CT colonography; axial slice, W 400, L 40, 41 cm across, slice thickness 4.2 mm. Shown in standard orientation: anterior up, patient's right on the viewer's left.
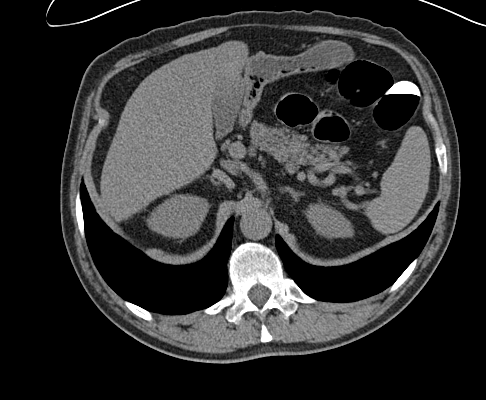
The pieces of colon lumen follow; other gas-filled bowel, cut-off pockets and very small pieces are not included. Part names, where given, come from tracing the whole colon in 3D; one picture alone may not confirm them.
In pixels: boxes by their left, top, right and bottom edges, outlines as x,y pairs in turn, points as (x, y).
The fluid lies against the anterior wall of the bowel, so the patient is prone (lying on the front).
Level: about 14 cm above the iliac crests. 2 separate pieces of colon lumen.
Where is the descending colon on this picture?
On the patient's left, (l=375, t=81, r=418, b=128), 2.7 cm wide, fluid fills about 25%, tagged (1190 HU), up to 13 mm deep, fluid at (l=387, t=81, r=418, b=96).
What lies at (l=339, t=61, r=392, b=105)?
Left colic (splenic) flexure running into the transverse colon, 2.4 cm wide, gas-filled, no fluid.
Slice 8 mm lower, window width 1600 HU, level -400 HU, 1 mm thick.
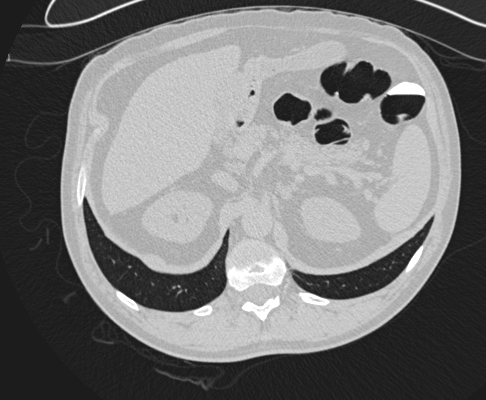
The open lumen of the colon shows in 2 places.
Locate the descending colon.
On the patient's left, (l=381, t=82, r=424, b=123), 2.5 cm wide, fluid fills about 30%, tagged bright, near 1170 HU, up to 13 mm deep, fluid at (l=388, t=82, r=424, b=96).
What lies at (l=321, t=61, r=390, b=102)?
Transverse colon near the left colic (splenic) flexure, 2.2 cm wide, no fluid.
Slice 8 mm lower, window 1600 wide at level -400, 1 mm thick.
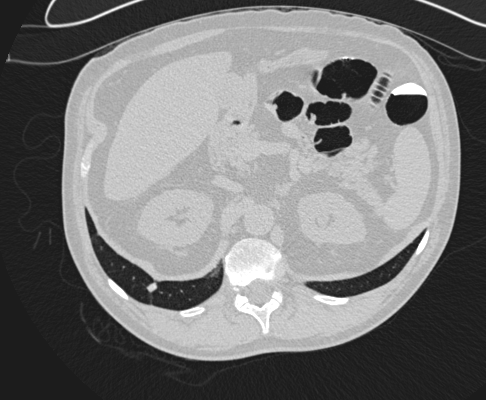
The open lumen of the colon shows in 2 places.
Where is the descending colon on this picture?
On the patient's left, (l=386, t=83, r=426, b=124), 3.1 cm wide, 25% of it is fluid, tagged bright, near 1180 HU, up to 12 mm deep, fluid at (l=392, t=83, r=426, b=96).
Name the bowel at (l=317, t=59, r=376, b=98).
Transverse colon near the left colic (splenic) flexure, 2.9 cm wide, filled with gas.